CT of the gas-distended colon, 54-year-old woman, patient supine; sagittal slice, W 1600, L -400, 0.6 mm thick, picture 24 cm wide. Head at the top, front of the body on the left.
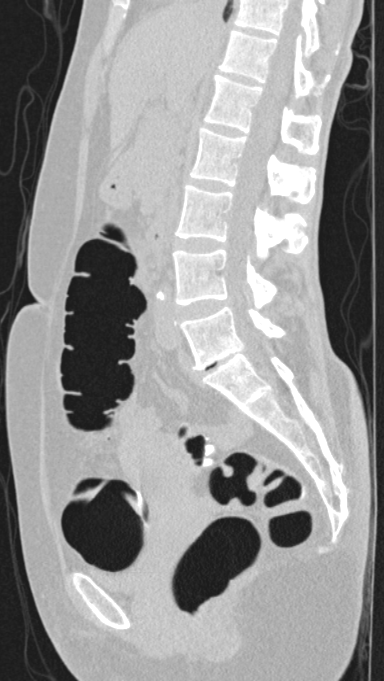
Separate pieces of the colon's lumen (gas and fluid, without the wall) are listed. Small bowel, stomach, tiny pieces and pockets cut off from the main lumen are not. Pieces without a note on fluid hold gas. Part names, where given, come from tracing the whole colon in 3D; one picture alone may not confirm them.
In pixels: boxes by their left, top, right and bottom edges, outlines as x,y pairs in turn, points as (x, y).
The plane lies in the midline. The open lumen of the colon shows in 9 places.
Loop of colon at (l=61, t=240, r=145, b=430): 3.7 cm wide. Loop of colon at (l=62, t=480, r=148, b=571): 4.2 cm wide, almost all gas. Loop of colon at (l=76, t=479, r=101, b=491): 0.5 cm wide. Loop of colon at (l=102, t=227, r=123, b=240): 0.7 cm wide. Loop of colon at outline (224,518,249,521,259,538,257,552,248,566,227,581,221,592,206,598,195,610,184,610,176,600,174,588,179,563,209,525): 3.4 cm wide. Loop of colon at (l=186, t=436, r=212, b=458): 1.1 cm wide, about 25% fluid, tagged bright, near 860 HU, up to 7 mm deep, fluid at (l=202, t=444, r=212, b=456). Loop of colon at outline (236,453,249,455,255,462,244,480,248,491,254,493,254,500,248,505,243,504,237,496,230,497,225,504,222,504,211,492,210,480,212,472,219,468,222,476,231,477,234,474,234,468,225,462,231,455): 1.5 cm wide. Loop of colon at outline (288,476,296,481,299,485,299,495,297,497,288,498,287,500,268,506,265,502,267,494,272,490,278,488): 1.2 cm wide. Loop of colon at (l=270, t=511, r=310, b=546): 1.9 cm wide.